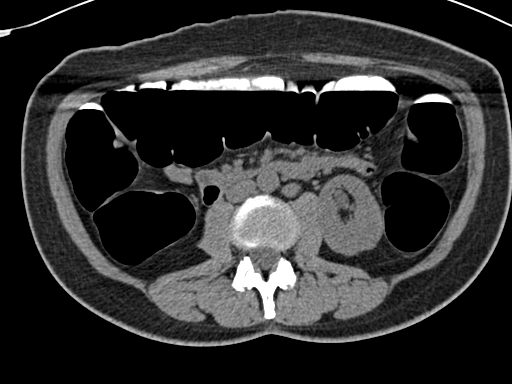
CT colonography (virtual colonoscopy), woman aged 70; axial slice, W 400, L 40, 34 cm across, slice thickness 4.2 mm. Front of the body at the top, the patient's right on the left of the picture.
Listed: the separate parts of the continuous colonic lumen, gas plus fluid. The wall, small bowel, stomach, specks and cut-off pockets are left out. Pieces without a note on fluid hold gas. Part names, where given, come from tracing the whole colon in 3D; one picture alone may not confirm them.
In pixels: boxes by their left, top, right and bottom edges, outlines as x,y pairs in turn, points as (x, y).
Position: prone (face down), as the fluid layers on the front side.
Level: about 7 cm above the iliac crests. 5 separate pieces of colon lumen.
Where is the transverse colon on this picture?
On the patient's right, outline (87,103,99,106,99,112,112,131,111,150,128,154,136,164,131,180,106,195,92,209,79,198,67,160,69,124,80,107), 3.4 cm wide, a little fluid, contrast-tagged, about 790 HU, up to 6 mm deep, fluid at (l=80, t=103, r=100, b=111); across the midline, (l=103, t=76, r=396, b=165), 4.7 cm wide, 20% of it is fluid, tagged (310 HU), up to 13 mm deep, fluid at (l=319, t=76, r=395, b=94) and (l=118, t=77, r=315, b=95); on the patient's left, (l=404, t=94, r=459, b=171), 2.8 cm wide, about 10% fluid, tagged bright, near 500 HU, up to 8 mm deep, fluid at (l=415, t=94, r=450, b=105).
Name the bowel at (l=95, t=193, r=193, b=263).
Ascending colon, 4.2 cm wide.
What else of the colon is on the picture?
Descending colon, on the patient's left, (l=383, t=174, r=447, b=249), 3.3 cm wide.
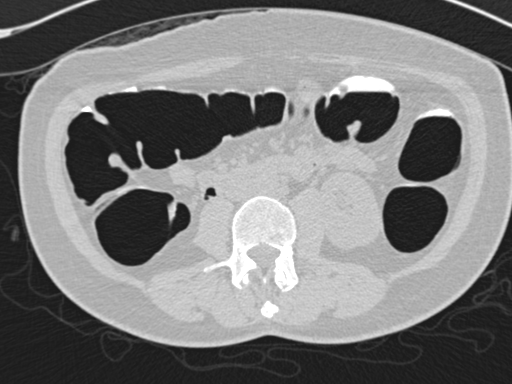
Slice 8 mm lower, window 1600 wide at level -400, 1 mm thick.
5 separate pieces of colon lumen.
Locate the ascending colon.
On the patient's right, outline (138,186,172,197,166,204,169,226,179,203,186,207,189,220,148,259,138,264,124,264,104,249,96,219,114,201), 4.3 cm wide.
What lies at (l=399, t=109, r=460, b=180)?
Transverse colon, 3.5 cm wide, 5% of it is fluid, contrast-tagged, about 550 HU, up to 7 mm deep, fluid at (l=420, t=109, r=453, b=119).
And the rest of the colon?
Transverse colon, on the patient's right, outline (159,86,168,92,196,95,207,108,209,95,236,93,248,97,254,114,255,97,265,95,269,88,284,97,284,104,279,121,256,125,235,135,224,134,215,146,195,157,182,158,176,147,176,160,165,167,154,168,145,161,143,143,138,139,135,148,139,167,131,168,119,153,111,152,108,165,125,173,126,180,87,204,77,195,67,167,65,151,70,124,87,107,95,121,108,125,109,120,96,107,98,98,121,94,126,88,136,88,139,93), 4.0 cm wide, under 5% fluid, tagged (470 HU), up to 4 mm deep, fluid at (l=153, t=86, r=164, b=90), (l=121, t=87, r=137, b=92), (l=266, t=88, r=278, b=93) and (l=81, t=107, r=91, b=112).
Transverse colon, on the patient's left, (l=315, t=76, r=398, b=141), 3.0 cm wide, fluid fills about 25%, contrast-tagged, about 580 HU, up to 15 mm deep, fluid at (l=326, t=76, r=394, b=97).
Descending colon, on the patient's left, (l=383, t=187, r=446, b=251), 3.8 cm wide.
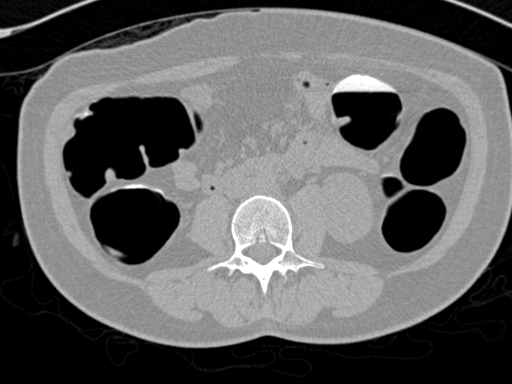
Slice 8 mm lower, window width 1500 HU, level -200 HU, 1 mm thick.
Colon lumen: 6 pieces.
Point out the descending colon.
On the patient's left, (l=382, t=190, r=445, b=251), 3.4 cm wide; on the patient's left, (l=383, t=178, r=401, b=195), 1.0 cm wide.
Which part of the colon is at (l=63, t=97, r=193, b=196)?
Transverse colon, 3.8 cm wide.
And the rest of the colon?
Ascending colon, on the patient's right, (l=91, t=184, r=179, b=263), 4.4 cm wide, a little fluid, tagged bright, near 560 HU, up to 4 mm deep, fluid at (l=125, t=184, r=145, b=189).
Transverse colon, on the patient's left, (l=332, t=75, r=400, b=149), 3.3 cm wide, 25% of it is fluid, tagged bright, near 540 HU, up to 13 mm deep, fluid at (l=332, t=75, r=394, b=94).
Transverse colon, on the patient's left, (l=400, t=109, r=464, b=185), 3.4 cm wide.